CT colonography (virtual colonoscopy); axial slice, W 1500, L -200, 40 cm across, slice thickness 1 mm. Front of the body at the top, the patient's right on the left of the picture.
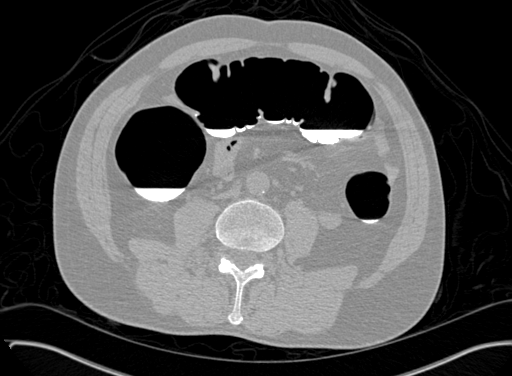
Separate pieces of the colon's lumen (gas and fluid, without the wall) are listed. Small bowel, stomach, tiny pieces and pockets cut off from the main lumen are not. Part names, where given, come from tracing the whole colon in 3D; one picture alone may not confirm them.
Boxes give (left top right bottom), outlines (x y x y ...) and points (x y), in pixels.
The fluid lies against the back wall of the bowel, so the patient is supine (lying on the back).
The slice lies about 3 cm above the iliac crests. Colon lumen: 3 pieces.
Cecum-ascending junction, on the patient's right, at (116 106 205 201): 6.4 cm wide, about 10% fluid, tagged bright, near 1140 HU, up to 12 mm deep, fluid at (135 187 184 201). Transverse colon, across the midline, at (175 58 372 143): 4.7 cm wide, fluid fills about 10%, tagged bright, near 1640 HU, up to 12 mm deep, fluid at (278 117 298 124), (206 124 253 137) and (300 128 363 143). Descending colon, on the patient's left, at (346 172 389 218): 3.1 cm wide, gas, with bright residue at its wall.